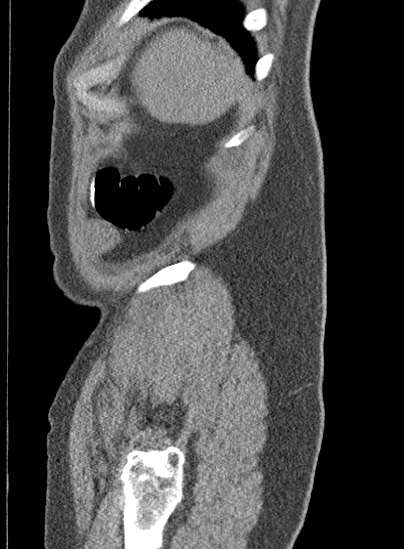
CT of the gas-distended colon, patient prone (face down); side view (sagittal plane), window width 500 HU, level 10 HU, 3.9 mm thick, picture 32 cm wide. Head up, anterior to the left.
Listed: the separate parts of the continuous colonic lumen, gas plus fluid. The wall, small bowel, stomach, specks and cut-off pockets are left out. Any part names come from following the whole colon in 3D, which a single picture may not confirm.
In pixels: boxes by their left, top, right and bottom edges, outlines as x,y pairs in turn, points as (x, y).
The plane lies 14 cm left of the midline. The open lumen of the colon shows in one place.
1. Descending colon: (l=90, t=169, r=164, b=227); 3.0 cm wide; about 5% fluid, tagged bright, near 290 HU, up to 5 mm deep, fluid at (l=90, t=178, r=96, b=203).